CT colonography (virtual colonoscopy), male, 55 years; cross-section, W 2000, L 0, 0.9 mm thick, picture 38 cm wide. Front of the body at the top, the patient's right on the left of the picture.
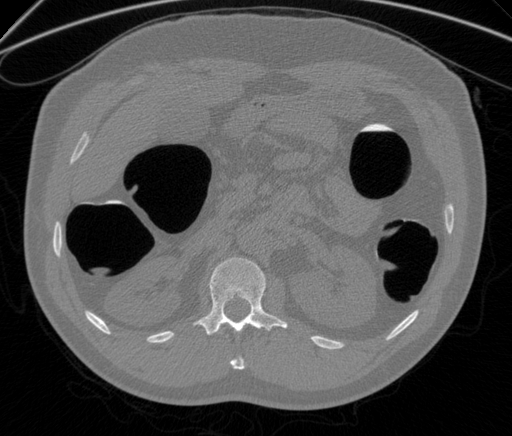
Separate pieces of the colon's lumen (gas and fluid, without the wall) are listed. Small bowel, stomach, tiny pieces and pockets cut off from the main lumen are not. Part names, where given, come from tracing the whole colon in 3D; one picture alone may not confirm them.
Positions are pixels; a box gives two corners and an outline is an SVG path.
The fluid lies against the front wall of the bowel, so the patient is prone.
The slice lies about 11 cm above the iliac crests. The open lumen of the colon shows in 4 places.
Ascending colon near the hepatic flexure, on the patient's right, at x1=67 y1=200 x2=153 y2=274: 4.8 cm wide, a little fluid, contrast-tagged, about 360 HU, up to 4 mm deep, fluid at x1=98 y1=200 x2=121 y2=205. Transverse colon near the hepatic flexure, on the patient's right, at x1=124 y1=145 x2=210 y2=232: 5.1 cm wide, gas-filled, no fluid. Transverse colon, on the patient's left, at x1=350 y1=124 x2=409 y2=198: 4.2 cm wide, 5% of it is fluid, tagged bright, near 750 HU, up to 7 mm deep, fluid at x1=361 y1=124 x2=392 y2=133. Descending colon, on the patient's left, at x1=378 y1=221 x2=436 y2=300: 3.3 cm wide, filled with gas.